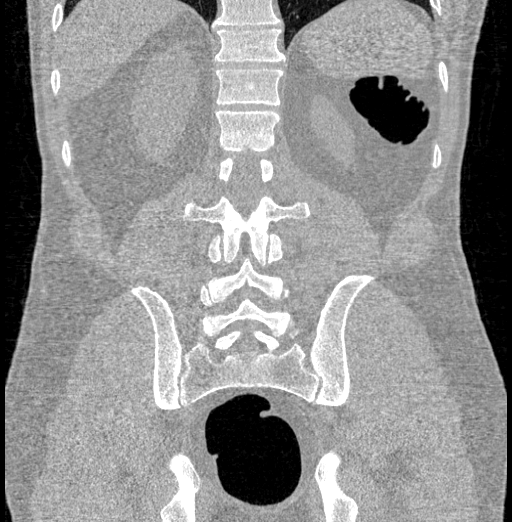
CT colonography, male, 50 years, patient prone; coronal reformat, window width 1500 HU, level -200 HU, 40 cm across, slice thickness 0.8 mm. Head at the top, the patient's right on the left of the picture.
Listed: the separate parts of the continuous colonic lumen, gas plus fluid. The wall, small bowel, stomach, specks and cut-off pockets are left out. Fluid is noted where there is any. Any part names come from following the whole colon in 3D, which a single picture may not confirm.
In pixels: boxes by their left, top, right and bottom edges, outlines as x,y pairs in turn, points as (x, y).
2 separate pieces of colon lumen.
Rectum, across the midline, at (l=206, t=395, r=300, b=504): 6.4 cm wide. Descending colon, on the patient's left, at outline (386,76,395,77,396,85,409,92,404,97,405,101,415,97,417,102,423,104,421,111,428,112,426,125,406,143,401,139,395,142,383,136,356,109,350,98,351,90,360,79,376,77,377,88,382,90): 3.2 cm wide.